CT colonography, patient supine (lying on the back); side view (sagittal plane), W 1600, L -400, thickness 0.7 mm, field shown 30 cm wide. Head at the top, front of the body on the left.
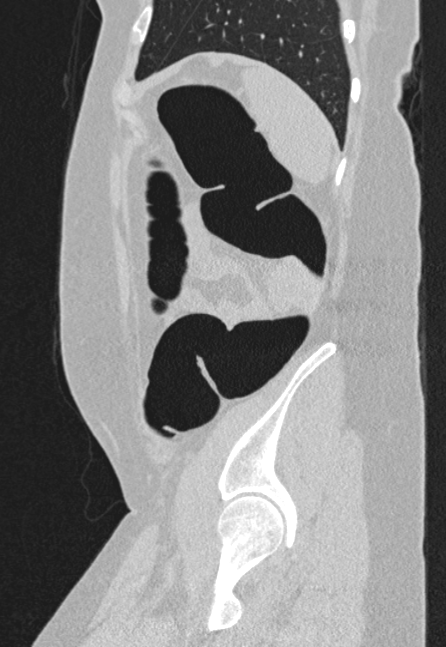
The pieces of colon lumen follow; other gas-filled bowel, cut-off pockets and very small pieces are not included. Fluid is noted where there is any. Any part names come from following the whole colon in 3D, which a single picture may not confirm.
In pixels: boxes by their left, top, right and bottom edges, outlines as x,y pairs in turn, points as (x, y).
The plane lies 11 cm left of the midline. Colon lumen: 3 pieces.
1. Loop of colon: outline (193,314,213,316,228,332,241,322,296,316,303,316,308,324,302,342,287,361,264,384,244,396,223,396,203,357,196,354,200,374,217,395,217,409,208,421,196,427,179,430,163,424,161,428,173,434,167,436,147,421,144,406,150,382,148,373,162,335,177,320); 4.2 cm wide.
2. Loop of colon: (l=147, t=173, r=187, b=299); 2.4 cm wide.
3. Loop of colon: outline (181,86,212,86,224,91,252,120,252,130,261,135,272,157,291,179,288,190,259,201,254,209,259,211,290,194,301,201,317,219,325,243,320,275,295,254,267,257,244,251,208,229,201,212,202,196,225,185,203,187,193,179,159,118,158,102,163,93); 5.2 cm wide.